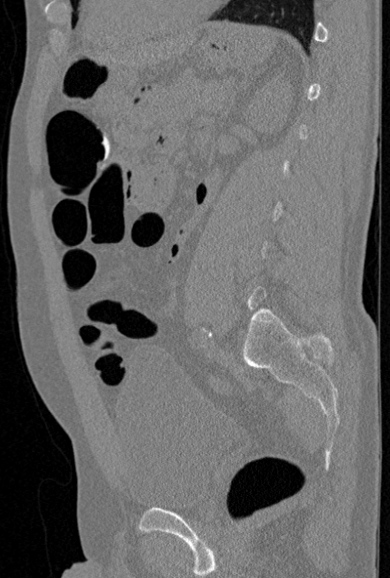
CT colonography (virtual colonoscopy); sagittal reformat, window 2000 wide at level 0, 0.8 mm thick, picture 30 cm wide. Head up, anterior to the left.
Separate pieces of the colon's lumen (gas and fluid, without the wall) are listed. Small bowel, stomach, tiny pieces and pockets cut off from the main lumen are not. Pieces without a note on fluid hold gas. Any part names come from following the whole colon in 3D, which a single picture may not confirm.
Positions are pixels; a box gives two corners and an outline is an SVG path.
Position: supine, as the fluid layers on the posterior side.
The plane lies 4 cm left of the midline. 7 separate pieces of colon lumen.
1. Transverse colon: x1=46 y1=111 x2=109 y2=194; 4.2 cm wide; about 5% fluid, tagged bright, near 790 HU, up to 7 mm deep, fluid at x1=101 y1=135 x2=109 y2=159.
2. Sigmoid colon: x1=53 y1=199 x2=86 y2=245; 2.6 cm wide.
3. Sigmoid colon: x1=63 y1=250 x2=95 y2=288; 2.5 cm wide.
4. Sigmoid colon: x1=80 y1=326 x2=99 y2=343; 1.2 cm wide.
5. Sigmoid colon: outline M105 300L119 303L122 311L139 313L156 327L154 332L147 336H128L122 333L114 322L107 323L91 319L88 315L89 308Z; 2.0 cm wide.
6. Sigmoid colon: x1=95 y1=354 x2=124 y2=384; 1.5 cm wide.
7. Rectum: outline M263 458L283 460L298 468L303 477L301 487L291 495L235 518L229 511L227 500L232 481L248 463Z; 3.6 cm wide.